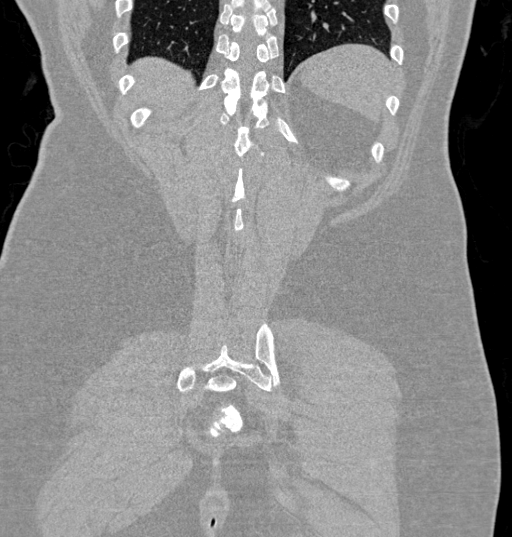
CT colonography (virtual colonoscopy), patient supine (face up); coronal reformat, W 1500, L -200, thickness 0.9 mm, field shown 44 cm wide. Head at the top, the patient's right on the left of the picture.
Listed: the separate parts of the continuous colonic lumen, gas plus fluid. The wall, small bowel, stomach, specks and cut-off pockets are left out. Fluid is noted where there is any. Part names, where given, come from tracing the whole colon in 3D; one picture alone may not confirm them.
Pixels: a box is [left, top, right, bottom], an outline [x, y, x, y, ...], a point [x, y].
One piece of colon lumen.
| Part | Place | Width | Content |
| --- | --- | --- | --- |
| rectum | outline [224, 405, 234, 406, 238, 410, 242, 418, 243, 424, 236, 433, 232, 432, 227, 427, 223, 427, 217, 435, 213, 435, 211, 427, 221, 415, 220, 408] | 1.8 cm | filled with fluid, contrast-tagged, about 630 HU |